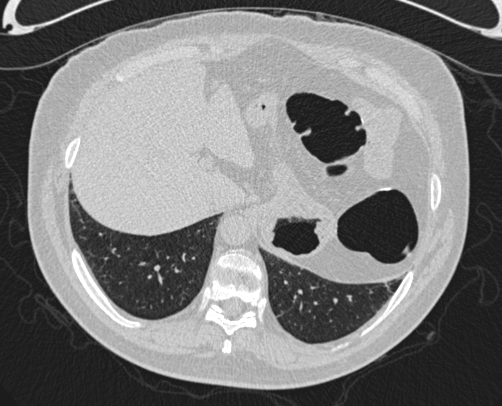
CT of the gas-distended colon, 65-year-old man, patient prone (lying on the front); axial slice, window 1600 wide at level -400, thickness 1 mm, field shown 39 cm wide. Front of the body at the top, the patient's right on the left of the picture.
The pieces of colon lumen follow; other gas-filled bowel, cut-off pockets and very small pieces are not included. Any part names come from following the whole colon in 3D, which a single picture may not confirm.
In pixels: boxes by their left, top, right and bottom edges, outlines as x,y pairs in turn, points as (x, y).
Height: about 20 cm above the top of the iliac crests. 3 separate pieces of colon lumen.
Transverse colon, on the patient's left, at outline (302,93,341,102,346,106,343,112,345,116,355,112,360,123,354,129,364,131,364,143,354,152,328,162,311,153,302,137,308,136,312,129,309,126,303,131,296,131,296,121,292,121,287,112,289,98): 3.5 cm wide, gas-filled, no fluid. Transverse colon near the left colic (splenic) flexure, on the patient's left, at (l=328, t=166, r=345, b=174): 0.7 cm wide, no fluid. Descending colon near the left colic (splenic) flexure, on the patient's left, at (l=338, t=190, r=417, b=262): 4.7 cm wide, filled with gas.